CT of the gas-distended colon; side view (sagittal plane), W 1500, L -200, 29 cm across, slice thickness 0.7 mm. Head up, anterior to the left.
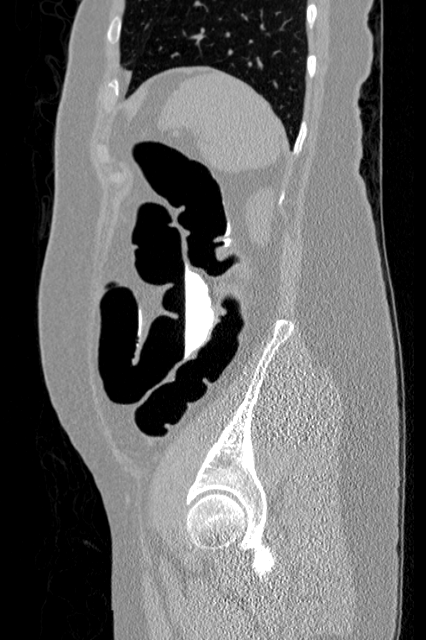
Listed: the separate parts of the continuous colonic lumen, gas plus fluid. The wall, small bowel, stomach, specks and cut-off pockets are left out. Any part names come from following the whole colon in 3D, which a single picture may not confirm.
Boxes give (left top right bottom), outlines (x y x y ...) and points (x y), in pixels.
The fluid lies against the posterior wall of the bowel, so the patient is supine (lying on the back).
The plane lies 9 cm left of the midline. Colon lumen: 3 pieces.
1. Transverse colon: outline (145 203 161 205 171 220 167 225 177 229 183 265 207 287 213 327 202 345 175 362 138 400 119 403 108 396 99 369 100 305 105 293 112 287 125 287 139 306 141 327 134 340 132 366 140 360 155 319 179 318 177 311 163 305 166 291 175 284 147 282 135 264 139 247 132 236 139 209); 3.1 cm wide; about 15% fluid, contrast-tagged, about 1230 HU, up to 22 mm deep, fluid at (182 266 213 358) and (137 309 141 336).
2. Descending colon running into the splenic flexure: outline (141 142 158 142 173 148 206 167 215 180 225 229 212 239 214 243 222 242 214 247 214 257 220 262 233 258 223 272 215 276 191 263 187 241 191 232 178 221 186 207 173 206 152 187 133 155 135 146); 3.1 cm wide; gas-filled; some tagged residue lies along the wall.
3. Sigmoid-descending junction: outline (226 299 234 300 242 321 235 336 234 354 216 379 201 379 206 387 203 394 192 402 186 401 175 423 163 424 166 430 163 435 146 434 136 422 137 408 155 389 175 381 178 368 197 358 199 351 212 339 216 325 227 314 226 306 222 305); 2.4 cm wide; filled with gas.